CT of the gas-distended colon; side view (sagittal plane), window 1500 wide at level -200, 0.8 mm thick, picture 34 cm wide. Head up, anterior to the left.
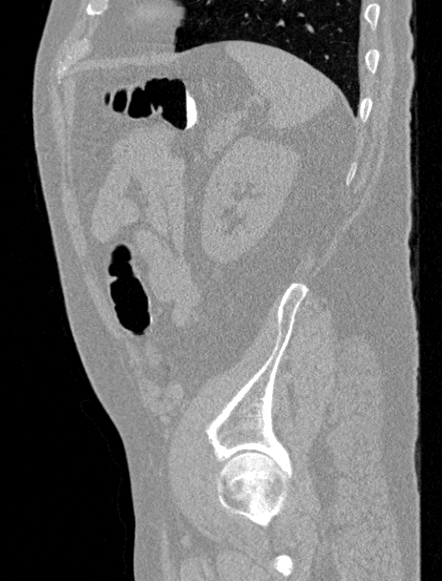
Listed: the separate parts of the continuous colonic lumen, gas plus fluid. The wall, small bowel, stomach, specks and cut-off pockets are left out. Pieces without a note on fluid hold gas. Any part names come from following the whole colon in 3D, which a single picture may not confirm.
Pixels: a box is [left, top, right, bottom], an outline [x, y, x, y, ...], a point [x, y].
Position: supine (lying on the back), as the fluid layers on the posterior side.
The plane lies 10 cm left of the midline. The open lumen of the colon shows in 3 places.
1. Descending colon near the sigmoid colon: outline [119, 246, 125, 247, 129, 252, 129, 259, 126, 262, 146, 296, 148, 324, 139, 334, 126, 328, 120, 322, 111, 294, 111, 284, 117, 280, 118, 276, 112, 275, 109, 268, 113, 262, 113, 252]; 2.4 cm wide.
2. Splenic flexure: [113, 90, 126, 110]; 0.9 cm wide.
3. Splenic flexure: outline [153, 79, 181, 81, 195, 106, 196, 119, 190, 127, 180, 128, 174, 125, 163, 117, 163, 107, 158, 104, 155, 108, 152, 102, 149, 104, 150, 114, 138, 117, 129, 115, 133, 92, 136, 88, 144, 90, 147, 82]; 2.4 cm wide; about 15% fluid, tagged (860 HU), up to 10 mm deep, fluid at [184, 92, 196, 128].